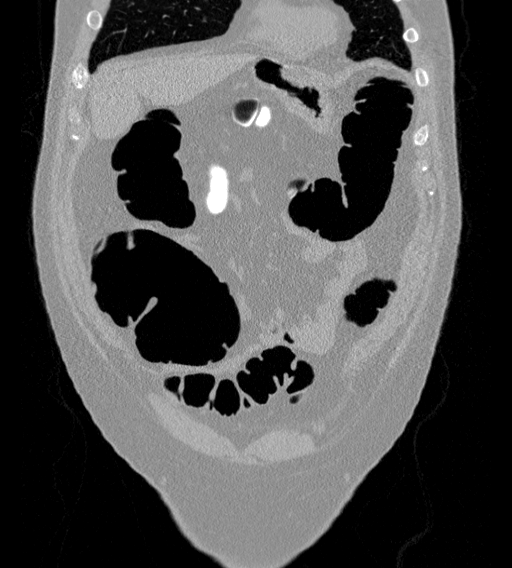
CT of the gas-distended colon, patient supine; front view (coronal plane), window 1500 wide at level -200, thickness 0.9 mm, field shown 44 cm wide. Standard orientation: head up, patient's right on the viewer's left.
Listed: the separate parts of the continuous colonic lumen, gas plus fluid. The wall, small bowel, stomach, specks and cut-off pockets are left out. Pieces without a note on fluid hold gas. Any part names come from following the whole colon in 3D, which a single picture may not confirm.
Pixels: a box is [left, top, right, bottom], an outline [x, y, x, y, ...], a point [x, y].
Colon lumen: 10 pieces.
Colonic loop, on the patient's right, at [92, 230, 239, 365]: 6.8 cm wide. Colonic loop, on the patient's right, at [112, 110, 194, 227]: 4.9 cm wide. Colonic loop, on the patient's right, at [166, 377, 179, 391]: 1.0 cm wide. Colonic loop, on the patient's right, at [183, 373, 214, 406]: 2.2 cm wide. Colonic loop, on the patient's right, at [206, 165, 228, 213]: 1.8 cm wide, fluid fills about 85%, tagged (1100 HU), fluid at [206, 172, 228, 210]. Colonic loop, on the patient's right, at [213, 380, 239, 415]: 2.0 cm wide. Colonic loop, near the midline, at [234, 99, 270, 126]: 2.2 cm wide, part gas, part fluid. Colonic loop, near the midline, at outline [276, 346, 284, 346, 294, 355, 289, 363, 292, 371, 296, 370, 297, 362, 303, 361, 310, 367, 313, 375, 309, 384, 288, 392, 287, 388, 294, 381, 295, 376, 293, 374, 289, 376, 288, 372, 284, 371, 280, 384, 278, 377, 273, 374, 271, 378, 275, 390, 267, 394, 265, 402, 260, 403, 242, 389, 237, 375, 241, 371, 250, 374, 246, 367, 247, 362, 252, 358, 262, 361, 263, 351]: 2.3 cm wide. Colonic loop, on the patient's left, at outline [381, 77, 402, 83, 399, 85, 409, 89, 412, 96, 412, 102, 405, 103, 411, 113, 391, 162, 389, 191, 382, 209, 369, 225, 350, 238, 331, 240, 321, 236, 318, 228, 313, 231, 294, 222, 289, 206, 299, 192, 310, 184, 312, 193, 315, 182, 326, 178, 338, 183, 341, 203, 348, 208, 344, 187, 347, 183, 342, 179, 338, 157, 343, 146, 350, 148, 352, 144, 344, 141, 343, 119, 352, 112, 361, 114, 356, 104, 367, 99, 356, 100, 358, 90, 372, 86, 374, 83, 369, 81]: 4.4 cm wide. Colonic loop, on the patient's left, at outline [376, 279, 380, 280, 383, 284, 391, 281, 394, 290, 387, 289, 386, 303, 381, 307, 377, 306, 375, 308, 377, 311, 376, 315, 370, 322, 359, 325, 353, 319, 348, 318, 345, 298, 351, 294, 355, 295, 357, 293, 356, 290, 362, 285]: 2.4 cm wide.